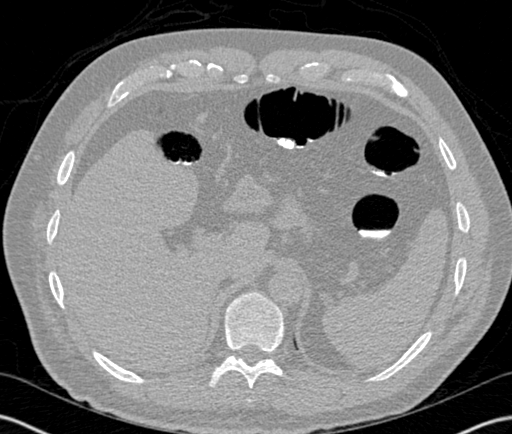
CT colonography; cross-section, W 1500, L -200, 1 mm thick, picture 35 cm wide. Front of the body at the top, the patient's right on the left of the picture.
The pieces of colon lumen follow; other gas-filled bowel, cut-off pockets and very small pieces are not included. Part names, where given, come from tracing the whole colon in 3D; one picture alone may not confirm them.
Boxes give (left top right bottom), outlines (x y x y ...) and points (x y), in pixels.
The fluid lies against the posterior wall of the bowel, so the patient is supine (face up).
Height: about 20 cm above the iliac crests. Colon lumen: 5 pieces.
1. Transverse colon, on the patient's right: (161 132 200 164); 1.9 cm wide; 5% of it is fluid, tagged (460 HU), up to 3 mm deep, fluid at (178 160 190 164).
2. Transverse colon, near the midline: (245 100 258 130); 0.9 cm wide; no fluid.
3. Transverse colon, on the patient's left: (259 87 335 148); 3.0 cm wide; 5% of it is fluid, contrast-tagged, about 910 HU, up to 8 mm deep, fluid at (275 137 298 148).
4. Descending colon near the splenic flexure, on the patient's left: (353 195 397 237); 2.8 cm wide; about 15% fluid, contrast-tagged, about 780 HU, up to 7 mm deep, fluid at (360 228 389 237).
5. Splenic flexure, on the patient's left: (365 127 418 173); 2.6 cm wide; gas-filled; some tagged residue lies along the wall.